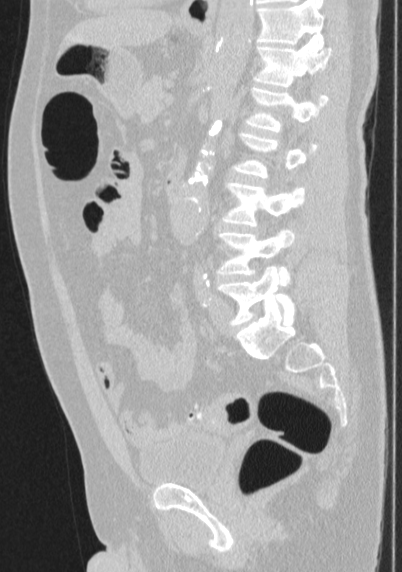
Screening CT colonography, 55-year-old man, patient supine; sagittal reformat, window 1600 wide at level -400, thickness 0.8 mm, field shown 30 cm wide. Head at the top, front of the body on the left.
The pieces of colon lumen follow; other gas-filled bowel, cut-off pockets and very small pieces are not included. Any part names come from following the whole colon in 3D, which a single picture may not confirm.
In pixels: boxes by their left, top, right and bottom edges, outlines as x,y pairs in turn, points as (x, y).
The plane lies 2 cm left of the midline. The open lumen of the colon shows in 4 places.
| Part | Place | Width | Content |
| --- | --- | --- | --- |
| transverse colon | (l=42, t=92, r=97, b=179) | 4.0 cm | no fluid |
| sigmoid colon | (l=227, t=399, r=248, b=422) | 1.4 cm | gas-filled, no fluid |
| rectum | (l=240, t=441, r=300, b=493) | 3.2 cm | no fluid |
| rectum near the sigmoid colon | (l=258, t=393, r=329, b=452) | 3.2 cm | no fluid |